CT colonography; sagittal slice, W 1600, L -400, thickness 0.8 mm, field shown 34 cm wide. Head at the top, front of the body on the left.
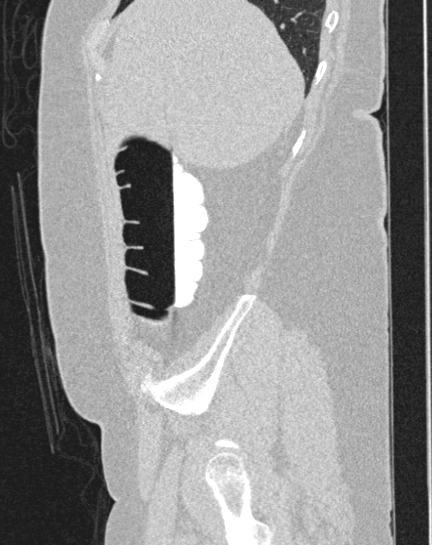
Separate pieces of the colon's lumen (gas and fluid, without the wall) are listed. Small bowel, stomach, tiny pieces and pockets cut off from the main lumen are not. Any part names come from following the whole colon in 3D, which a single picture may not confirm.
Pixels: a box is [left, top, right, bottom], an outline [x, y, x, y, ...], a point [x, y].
The fluid lies against the back wall of the bowel, so the patient is supine (lying on the back).
The plane lies 11 cm right of the midline. One piece of colon lumen.
1. Ascending colon: [115, 138, 207, 319]; 5.2 cm wide; fluid fills about 30%, tagged (860 HU), up to 30 mm deep, fluid at [170, 155, 207, 305].